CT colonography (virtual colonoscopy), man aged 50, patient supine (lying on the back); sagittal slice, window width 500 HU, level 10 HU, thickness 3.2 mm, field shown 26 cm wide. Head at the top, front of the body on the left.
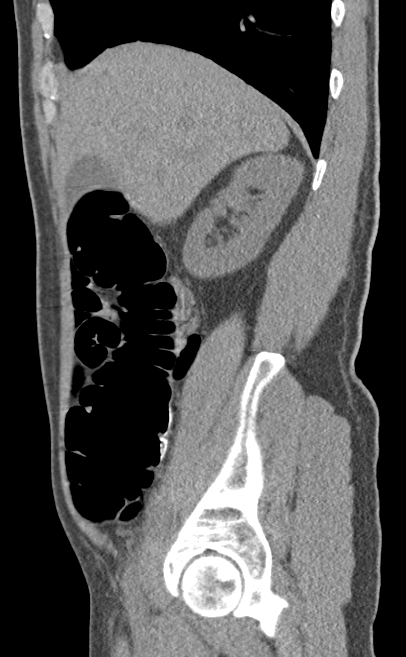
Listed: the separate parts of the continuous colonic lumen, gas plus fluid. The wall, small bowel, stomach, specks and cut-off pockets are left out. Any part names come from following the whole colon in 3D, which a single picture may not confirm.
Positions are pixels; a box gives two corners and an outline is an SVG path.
The plane lies 7 cm right of the midline. 2 separate pieces of colon lumen.
1. Stretch from the ascending colon to the cecum: outline M106 192L121 197L127 208L104 218L121 224L134 216L163 255L162 273L139 285L170 287L173 303L148 309L167 312L166 318L149 319L170 322L172 329L141 334L169 338L170 346L151 347L171 353V365L146 364L165 372L155 375L168 387L171 419L154 435L166 441L164 455L142 467L151 473L148 484H136L135 496L122 495L121 506L93 519L73 494V486L85 485L70 479L67 453L89 456L67 446V417L74 407L92 414L94 406L83 404L82 393L106 386L95 375L115 363L116 352L131 341L122 315L130 310L117 281L99 284L97 268L91 274L79 268L74 257L83 247L71 249L68 230L85 197Z; 4.6 cm wide; under 5% fluid, up to 6 mm deep, fluid at x1=167 y1=407 x2=171 y2=424 and x1=157 y1=437 x2=166 y2=456.
2. Upper cecum or lowest ascending colon: x1=122 y1=505 x2=136 y2=517; 0.5 cm wide; gas-filled, no fluid.